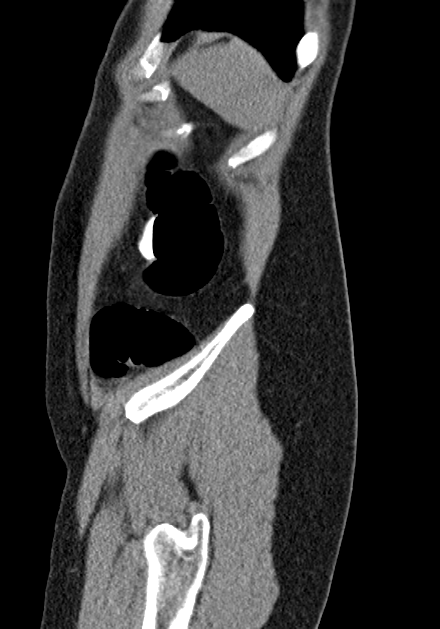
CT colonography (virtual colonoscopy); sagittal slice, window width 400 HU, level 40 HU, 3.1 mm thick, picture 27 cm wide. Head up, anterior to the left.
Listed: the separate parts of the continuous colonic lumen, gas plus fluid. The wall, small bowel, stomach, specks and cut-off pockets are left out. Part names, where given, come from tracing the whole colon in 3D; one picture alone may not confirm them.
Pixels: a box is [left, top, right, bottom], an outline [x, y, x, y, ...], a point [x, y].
Patient prone: fluid settles along the front wall.
The plane lies 11 cm left of the midline. Colon lumen: 2 pieces.
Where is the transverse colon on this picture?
[139, 173, 221, 292], 4.1 cm wide, 5% of it is fluid, tagged bright, near 380 HU, up to 12 mm deep, fluid at [139, 217, 157, 257].
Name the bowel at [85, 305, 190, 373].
Sigmoid colon near the descending colon, 3.0 cm wide, 5% of it is fluid, untagged (10 HU), up to 4 mm deep, fluid at [85, 329, 91, 364].